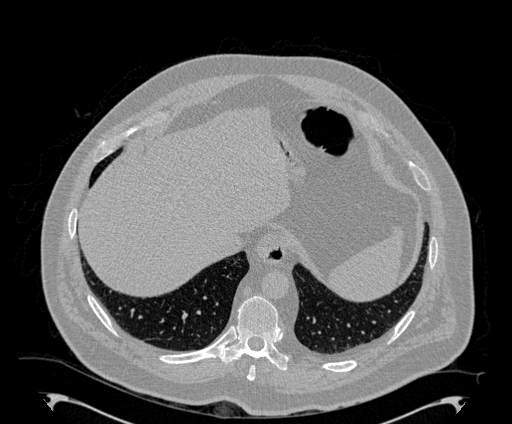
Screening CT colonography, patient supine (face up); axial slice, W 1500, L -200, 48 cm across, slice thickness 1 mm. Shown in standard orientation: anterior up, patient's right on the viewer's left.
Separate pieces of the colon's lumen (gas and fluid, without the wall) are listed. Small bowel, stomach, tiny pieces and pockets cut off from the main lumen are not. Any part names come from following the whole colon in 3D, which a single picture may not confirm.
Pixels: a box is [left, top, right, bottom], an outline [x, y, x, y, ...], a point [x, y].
Level: about 22 cm above the top of the iliac crests. One piece of colon lumen.
1. Splenic flexure, on the patient's left: [302, 107, 352, 154]; 3.3 cm wide; no fluid.